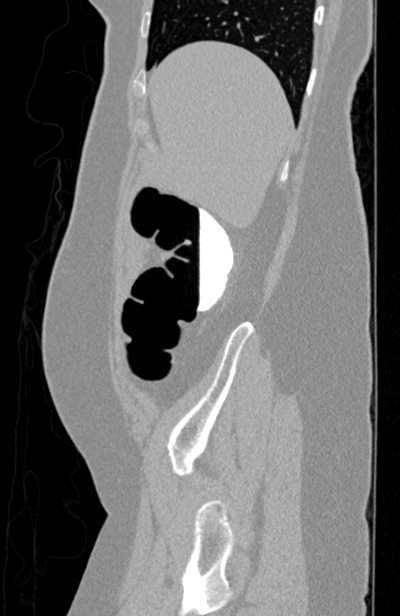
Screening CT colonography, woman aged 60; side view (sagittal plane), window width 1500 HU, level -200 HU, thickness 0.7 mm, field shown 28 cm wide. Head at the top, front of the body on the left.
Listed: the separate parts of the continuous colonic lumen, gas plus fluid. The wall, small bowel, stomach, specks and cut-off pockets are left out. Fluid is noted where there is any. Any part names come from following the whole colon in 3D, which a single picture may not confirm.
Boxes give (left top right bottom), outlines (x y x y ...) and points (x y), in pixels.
Patient supine (face up): fluid settles along the posterior wall.
The plane lies 10 cm right of the midline. Colon lumen: one piece.
| Part | Place | Width | Content |
| --- | --- | --- | --- |
| loop of colon | outline (149 187 208 213 225 232 232 259 218 299 191 320 176 321 177 342 162 349 170 356 170 366 164 376 153 380 133 372 129 363 127 345 132 338 123 328 124 304 128 298 140 304 145 302 131 293 145 271 162 268 173 278 166 262 174 258 188 264 190 260 175 251 183 245 189 247 192 241 184 238 165 249 156 242 158 228 149 237 134 228 131 212 135 199) | 3.4 cm | about 20% fluid, tagged (1030 HU), up to 26 mm deep, fluid at (196 208 232 313) |